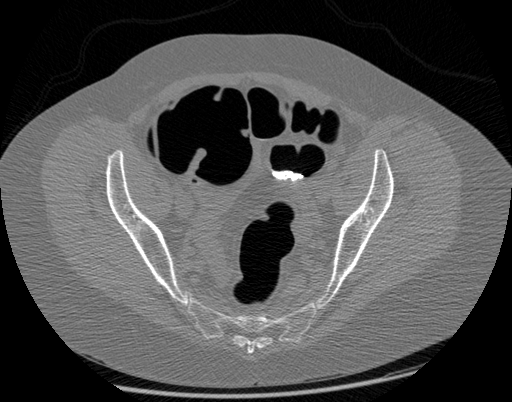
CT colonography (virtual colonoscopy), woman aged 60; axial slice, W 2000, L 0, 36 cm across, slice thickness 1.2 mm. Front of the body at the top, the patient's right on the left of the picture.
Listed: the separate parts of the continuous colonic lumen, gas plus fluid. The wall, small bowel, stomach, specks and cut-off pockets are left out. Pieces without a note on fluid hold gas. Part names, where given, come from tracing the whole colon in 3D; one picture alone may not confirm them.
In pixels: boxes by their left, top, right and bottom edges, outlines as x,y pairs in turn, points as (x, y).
Patient supine: fluid settles along the back wall.
Height: about 8 cm below the top of the iliac crests. 5 separate pieces of colon lumen.
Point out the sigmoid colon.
Near the midline, (l=248, t=88, r=284, b=137), 2.1 cm wide; on the patient's left, (l=271, t=145, r=324, b=180), 2.1 cm wide, about 20% fluid, tagged (1700 HU), up to 9 mm deep, fluid at (l=271, t=168, r=303, b=180); sigmoid colon near the descending colon, on the patient's left, outline (297,102,301,102,307,112,316,109,321,116,328,110,335,114,338,123,333,140,326,142,320,139,320,123,318,123,310,133,304,129,298,131,292,129,293,108), 1.4 cm wide.
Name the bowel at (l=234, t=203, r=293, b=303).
Upper rectum or lowest sigmoid colon, 3.0 cm wide.
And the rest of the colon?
Cecum near the ascending colon, on the patient's right, (l=158, t=86, r=251, b=184), 3.7 cm wide.